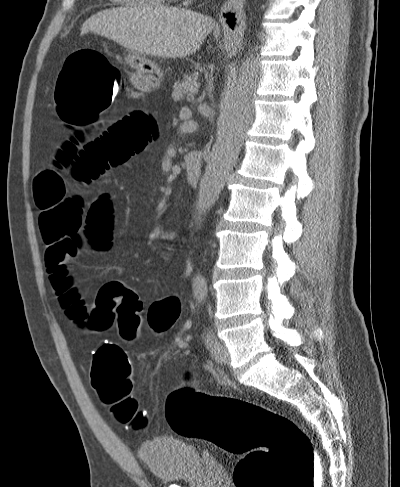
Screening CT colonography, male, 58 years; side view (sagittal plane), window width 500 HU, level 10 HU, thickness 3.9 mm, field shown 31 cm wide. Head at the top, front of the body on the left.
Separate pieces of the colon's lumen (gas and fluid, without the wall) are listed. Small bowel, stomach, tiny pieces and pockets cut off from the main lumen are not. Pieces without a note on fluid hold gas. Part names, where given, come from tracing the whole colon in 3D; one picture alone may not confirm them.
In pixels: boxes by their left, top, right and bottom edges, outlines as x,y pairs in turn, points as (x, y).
Position: supine (lying on the back), as the fluid layers on the posterior side.
The plane lies 1 cm left of the midline. Colon lumen: 4 pieces.
| Part | Place | Width | Content |
| --- | --- | --- | --- |
| transverse colon | (l=55, t=50, r=118, b=124) | 4.2 cm | gas, with bright residue at its wall |
| sigmoid colon | (l=91, t=345, r=131, b=402) | 2.7 cm | gas |
| sigmoid colon | outline (129,398,136,403,136,407,127,421,124,422,118,417,116,411,112,408) | 1.3 cm | gas |
| rectum near the sigmoid colon | outline (180,390,236,400,286,419,316,453,320,483,237,485,235,470,239,462,254,452,268,454,272,448,259,444,235,452,207,438,179,433,169,423,166,408,169,396) | 3.8 cm | under 5% fluid, contrast-tagged, about 800 HU, up to 9 mm deep, fluid at (l=311, t=452, r=321, b=484) |